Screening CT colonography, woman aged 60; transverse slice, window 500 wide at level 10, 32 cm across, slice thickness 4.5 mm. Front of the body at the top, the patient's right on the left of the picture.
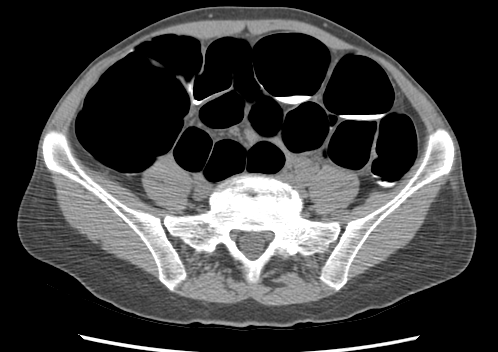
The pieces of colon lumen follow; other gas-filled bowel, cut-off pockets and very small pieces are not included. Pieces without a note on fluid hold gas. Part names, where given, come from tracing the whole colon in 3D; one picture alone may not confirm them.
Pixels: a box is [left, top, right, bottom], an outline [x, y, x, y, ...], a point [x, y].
The fluid lies against the back wall of the bowel, so the patient is supine (face up).
Level: about 3 cm below the iliac crests. Colon lumen: 7 pieces.
1. Cecum near the ascending colon, on the patient's right: outline [129, 54, 171, 75, 188, 100, 187, 111, 179, 119, 180, 129, 166, 151, 156, 152, 141, 137, 132, 141, 134, 148, 151, 159, 135, 171, 107, 164, 84, 146, 76, 129, 82, 114, 100, 126, 105, 124, 102, 117, 85, 107, 85, 100, 96, 85, 110, 88, 110, 82, 101, 78]; 4.6 cm wide.
2. Cecum, on the patient's right: outline [169, 35, 174, 35, 177, 39, 182, 37, 190, 38, 198, 43, 201, 59, 197, 70, 186, 75, 184, 72, 173, 69, 168, 64, 139, 48, 148, 42, 155, 51, 160, 53, 163, 50, 154, 39]; 2.1 cm wide.
3. Transverse colon, on the patient's left: [254, 34, 326, 101]; 4.2 cm wide; fluid fills about 5%, contrast-tagged, about 810 HU, up to 6 mm deep, fluid at [277, 92, 309, 101].
4. Sigmoid colon, on the patient's left: [284, 103, 327, 151]; 2.6 cm wide.
5. Transverse colon, on the patient's left: [324, 56, 393, 113]; 3.4 cm wide; gas, with bright residue at its wall.
6. Sigmoid-descending junction, on the patient's left: [330, 121, 375, 167]; 2.5 cm wide; gas-filled; some tagged residue lies along the wall.
7. Sigmoid-descending junction, on the patient's left: [372, 115, 415, 179]; 2.4 cm wide.